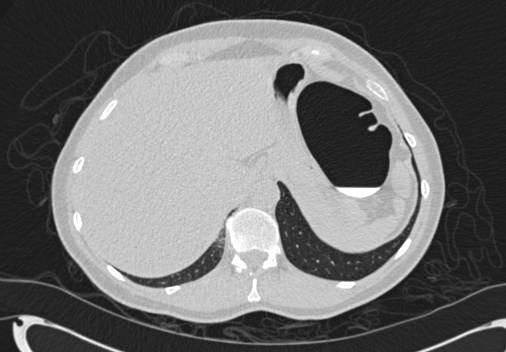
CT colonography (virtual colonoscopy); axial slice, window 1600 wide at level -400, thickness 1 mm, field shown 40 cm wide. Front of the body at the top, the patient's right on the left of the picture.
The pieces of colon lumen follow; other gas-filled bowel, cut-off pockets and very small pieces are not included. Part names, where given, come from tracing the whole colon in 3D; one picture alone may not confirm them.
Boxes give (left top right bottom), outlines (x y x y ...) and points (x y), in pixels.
Patient supine (lying on the back): fluid settles along the posterior wall.
Level: about 17 cm above the top of the iliac crests. Colon lumen: one piece.
1. Splenic flexure, on the patient's left: (297 82 391 198); 5.0 cm wide; fluid fills about 5%, contrast-tagged, about 890 HU, up to 10 mm deep, fluid at (337 186 378 198).